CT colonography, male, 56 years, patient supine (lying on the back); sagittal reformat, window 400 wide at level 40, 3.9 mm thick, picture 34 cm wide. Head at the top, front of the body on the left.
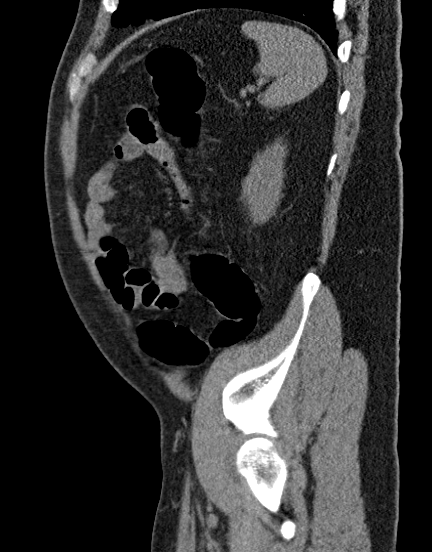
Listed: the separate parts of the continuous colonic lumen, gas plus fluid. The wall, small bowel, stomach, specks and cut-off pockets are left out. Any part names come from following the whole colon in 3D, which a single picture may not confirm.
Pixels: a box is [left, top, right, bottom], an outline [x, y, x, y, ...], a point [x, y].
The plane lies 10 cm left of the midline. 3 separate pieces of colon lumen.
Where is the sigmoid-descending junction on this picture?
Outline [209, 257, 236, 266, 251, 284, 257, 302, 253, 326, 240, 338, 230, 342, 213, 341, 219, 327, 224, 322, 239, 325, 247, 319, 244, 315, 222, 312, 197, 285, 195, 266, 199, 260], 3.2 cm wide, gas-filled, no fluid.
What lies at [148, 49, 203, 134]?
Descending colon running into the left colic (splenic) flexure, 3.2 cm wide, gas only.
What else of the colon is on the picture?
Sigmoid colon, [141, 322, 205, 362], 2.6 cm wide, no fluid.